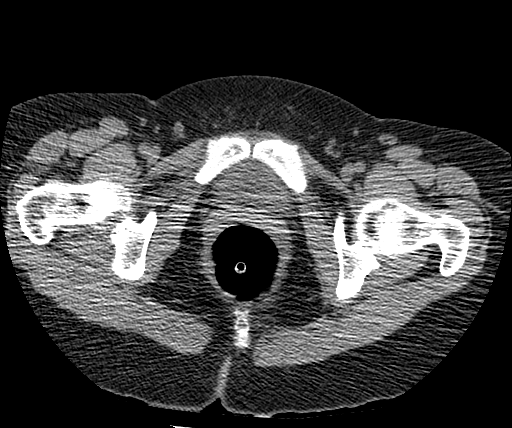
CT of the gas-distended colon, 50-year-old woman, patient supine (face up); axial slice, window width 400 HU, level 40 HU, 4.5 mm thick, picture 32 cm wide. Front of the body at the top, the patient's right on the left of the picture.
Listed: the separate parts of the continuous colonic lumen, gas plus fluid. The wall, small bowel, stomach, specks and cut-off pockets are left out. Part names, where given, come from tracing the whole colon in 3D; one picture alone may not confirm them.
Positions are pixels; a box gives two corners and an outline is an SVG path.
The slice lies about 15 cm below the top of the iliac crests. The open lumen of the colon shows in one place.
1. Rectum, near the midline: x1=215 y1=227 x2=274 y2=298; 3.3 cm wide; gas-filled; some tagged residue lies along the wall.